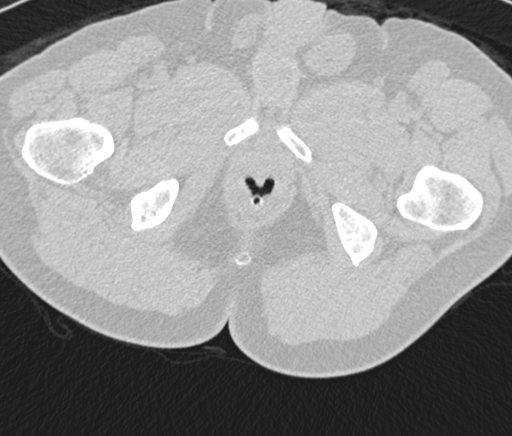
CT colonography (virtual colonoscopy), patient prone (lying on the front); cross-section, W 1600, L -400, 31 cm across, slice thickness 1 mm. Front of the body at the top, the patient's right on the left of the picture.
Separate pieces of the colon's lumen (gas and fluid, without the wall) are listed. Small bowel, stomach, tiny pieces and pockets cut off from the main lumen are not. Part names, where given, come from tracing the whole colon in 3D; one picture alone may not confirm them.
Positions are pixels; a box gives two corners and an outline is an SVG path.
The slice lies about 17 cm below the iliac crests. One piece of colon lumen.
1. Rectum, near the midline: x1=246 y1=179 x2=273 y2=195; 0.5 cm wide; gas-filled, no fluid.